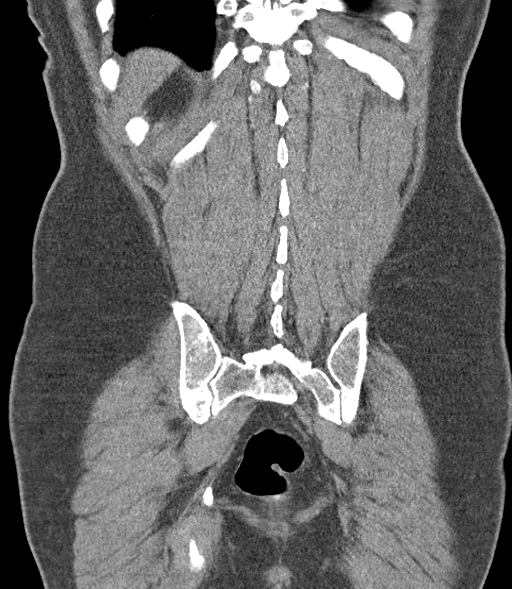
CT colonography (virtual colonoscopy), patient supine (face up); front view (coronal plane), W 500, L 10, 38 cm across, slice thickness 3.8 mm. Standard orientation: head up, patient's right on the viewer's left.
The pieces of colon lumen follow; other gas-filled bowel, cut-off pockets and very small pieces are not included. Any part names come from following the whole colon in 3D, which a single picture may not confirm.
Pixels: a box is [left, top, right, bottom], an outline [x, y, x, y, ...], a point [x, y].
The open lumen of the colon shows in one place.
1. Rectum near the sigmoid colon, near the midline: outline [265, 432, 293, 441, 300, 450, 300, 460, 292, 470, 284, 469, 278, 461, 272, 461, 268, 466, 269, 470, 281, 478, 282, 487, 271, 493, 252, 492, 243, 488, 236, 476, 249, 442, 253, 437]; 2.4 cm wide; gas only.